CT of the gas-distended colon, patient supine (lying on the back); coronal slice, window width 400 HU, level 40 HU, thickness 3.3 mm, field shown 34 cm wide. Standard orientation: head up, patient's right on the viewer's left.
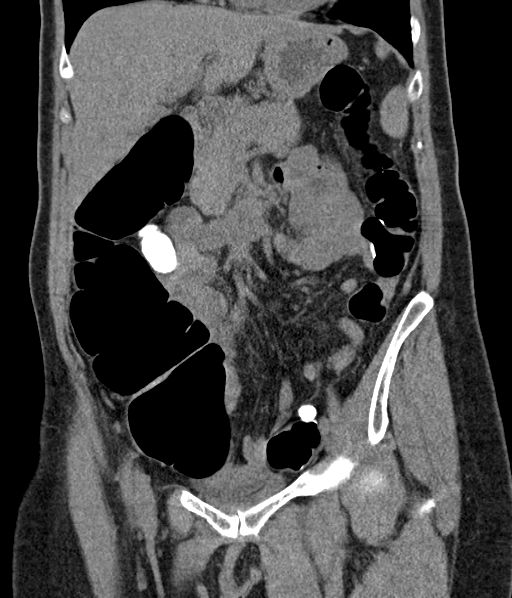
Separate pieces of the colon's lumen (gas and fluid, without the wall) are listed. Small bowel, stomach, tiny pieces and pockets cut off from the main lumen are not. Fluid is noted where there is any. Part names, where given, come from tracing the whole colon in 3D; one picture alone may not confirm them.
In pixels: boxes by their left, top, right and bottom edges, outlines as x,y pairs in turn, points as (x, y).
The open lumen of the colon shows in 13 places.
Ascending colon near the cecum, on the patient's right, at outline (119,247,134,250,144,261,167,295,165,306,175,303,188,311,191,320,183,329,182,338,196,322,207,333,203,343,130,392,114,388,100,378,95,362,101,352,91,354,84,347,71,314,73,298,86,291,79,285,76,266,87,264,94,269): 5.7 cm wide. Ascending colon, on the patient's right, at outline (76,232,85,233,86,235,90,235,99,238,102,241,110,243,96,254,90,255,86,258,79,258,76,254): 1.4 cm wide. Hepatic flexure running into the ascending colon, on the patient's right, at outline (169,118,187,125,191,139,191,166,187,178,180,181,179,196,169,203,162,198,161,206,142,224,118,237,100,234,79,223,78,210,94,188,130,155,144,136): 3.9 cm wide. Cecum, on the patient's right, at (l=130, t=345, r=226, b=475): 5.4 cm wide. Transverse colon, on the patient's right, at (l=142, t=226, r=176, b=271): 1.9 cm wide, filled with fluid, tagged bright, near 930 HU. Sigmoid colon, near the midline, at (l=268, t=423, r=318, b=467): 2.2 cm wide. Left colic (splenic) flexure, on the patient's left, at (l=321, t=67, r=361, b=108): 2.2 cm wide. Descending colon running into the left colic (splenic) flexure, on the patient's left, at (l=347, t=113, r=364, b=136): 0.8 cm wide. Sigmoid colon, on the patient's left, at outline (371,284,378,289,380,294,374,311,376,314,377,312,381,312,381,315,379,317,376,317,375,319,373,319,371,316,357,316,353,313,350,305,351,300): 1.6 cm wide. Left colic (splenic) flexure, on the patient's left, at (l=353, t=95, r=368, b=110): 0.6 cm wide. Descending colon near the sigmoid colon, on the patient's left, at outline (369,219,376,220,382,229,391,236,411,238,409,248,397,246,394,249,401,264,400,269,395,274,381,274,376,269,376,246,369,237,363,234,362,229,365,222): 1.6 cm wide, gas, with bright residue at its wall. Descending colon, on the patient's left, at outline (391,171,396,175,393,180,401,181,405,185,405,191,413,199,415,210,402,223,395,225,387,224,376,212,378,205,384,203,387,198,381,195,374,200,369,192,369,184,373,177): 1.8 cm wide. Descending colon, on the patient's left, at (l=371, t=157, r=388, b=167): 0.6 cm wide.